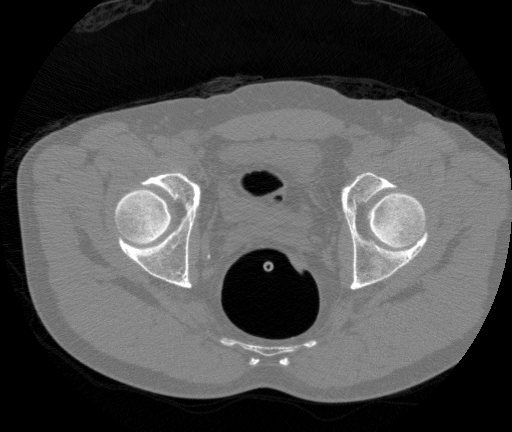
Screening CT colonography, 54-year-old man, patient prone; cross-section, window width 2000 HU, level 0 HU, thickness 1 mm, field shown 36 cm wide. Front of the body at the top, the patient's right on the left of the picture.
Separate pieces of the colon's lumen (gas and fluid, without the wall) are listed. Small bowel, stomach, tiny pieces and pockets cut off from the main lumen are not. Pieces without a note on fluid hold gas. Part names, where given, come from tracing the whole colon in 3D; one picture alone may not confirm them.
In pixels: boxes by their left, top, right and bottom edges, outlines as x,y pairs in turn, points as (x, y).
Level: about 14 cm below the iliac crests. The open lumen of the colon shows in one place.
1. Rectum, across the midline: (l=222, t=249, r=318, b=338); 5.6 cm wide.
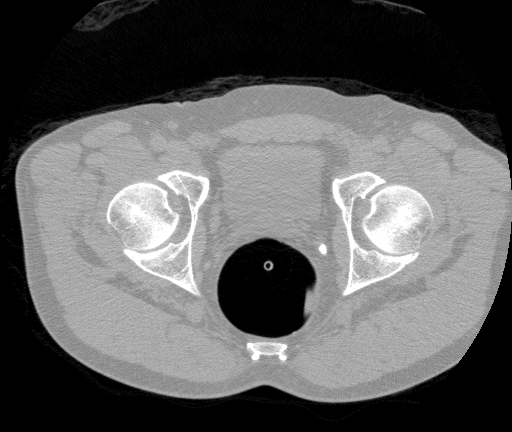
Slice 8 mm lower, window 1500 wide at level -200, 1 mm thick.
One piece of colon lumen.
1. Rectum, near the midline: (l=218, t=239, r=314, b=336); 6.0 cm wide.
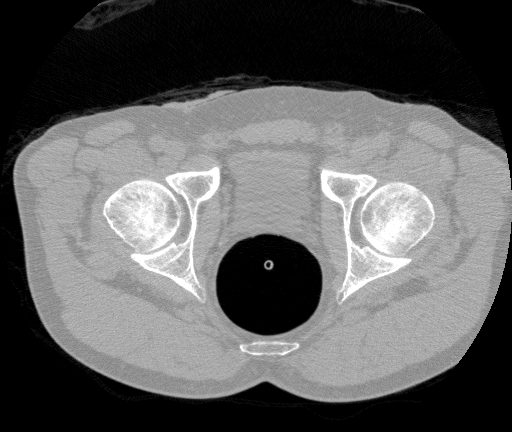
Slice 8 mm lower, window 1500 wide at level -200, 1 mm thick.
Colon lumen: one piece.
1. Rectum, across the midline: (l=217, t=235, r=321, b=334); 6.9 cm wide.